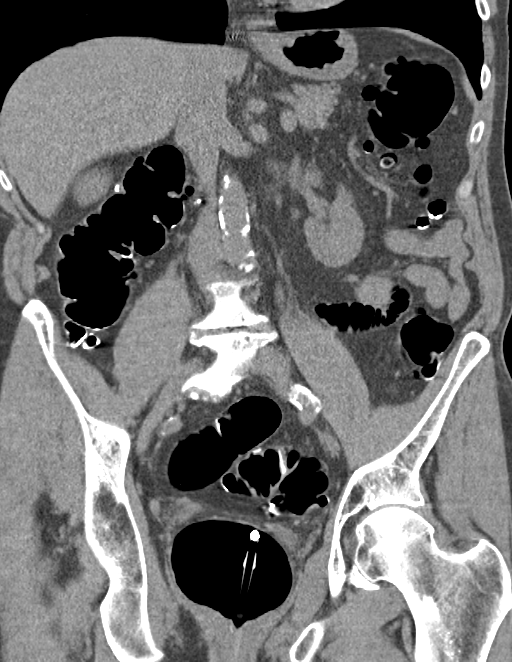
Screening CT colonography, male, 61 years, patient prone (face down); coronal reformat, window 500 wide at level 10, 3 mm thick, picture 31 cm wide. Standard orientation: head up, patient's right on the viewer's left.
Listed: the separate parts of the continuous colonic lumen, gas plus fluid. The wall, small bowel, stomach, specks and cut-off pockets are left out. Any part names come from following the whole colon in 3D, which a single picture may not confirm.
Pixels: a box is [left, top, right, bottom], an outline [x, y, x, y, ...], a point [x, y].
The open lumen of the colon shows in 12 places.
| Part | Side | Place | Width | Content |
| --- | --- | --- | --- | --- |
| hepatic flexure running into the ascending colon | on the patient's right | outline [162, 147, 181, 158, 180, 189, 164, 193, 179, 201, 180, 217, 167, 225, 152, 213, 150, 219, 163, 231, 163, 242, 152, 252, 136, 250, 133, 238, 119, 243, 128, 253, 105, 249, 117, 262, 130, 261, 131, 268, 119, 276, 124, 298, 111, 323, 79, 323, 67, 309, 85, 300, 62, 291, 60, 264, 67, 253, 61, 241, 74, 238, 77, 226, 89, 229, 90, 216, 103, 216, 111, 198, 128, 194, 125, 180, 137, 158, 156, 173, 147, 160] | 3.2 cm | gas-filled; some tagged residue lies along the wall |
| ascending colon | on the patient's right | [68, 324, 83, 339] | 0.5 cm | gas-filled; some tagged residue lies along the wall |
| sigmoid colon | near the midline | outline [249, 398, 262, 398, 275, 404, 280, 417, 272, 432, 247, 450, 235, 451, 228, 465, 211, 481, 189, 488, 175, 483, 171, 464, 177, 449, 191, 437, 201, 437, 212, 429, 225, 442, 221, 419, 232, 424, 232, 406] | 2.8 cm | gas-filled, no fluid |
| rectum | - | [173, 522, 251, 616] | 4.1 cm | gas, with bright residue at its wall |
| sigmoid colon | near the midline | [224, 475, 243, 491] | 0.6 cm | no fluid |
| sigmoid colon | near the midline | outline [268, 451, 276, 454, 278, 478, 274, 483, 271, 479, 269, 480, 267, 484, 267, 493, 264, 494, 262, 489, 256, 488, 252, 482, 241, 473, 240, 466, 242, 462, 246, 462, 252, 457, 260, 457, 261, 459, 264, 459, 266, 452] | 1.6 cm | no fluid |
| rectum | near the midline | outline [259, 532, 279, 546, 285, 556, 290, 578, 287, 592, 277, 605, 248, 618, 245, 613, 246, 603, 254, 571, 261, 565, 257, 564] | 2.2 cm | gas-filled; some tagged residue lies along the wall |
| sigmoid colon | near the midline | outline [308, 459, 312, 459, 316, 466, 311, 470, 311, 473, 317, 475, 321, 472, 325, 477, 325, 484, 320, 491, 314, 492, 312, 497, 313, 501, 308, 501, 308, 504, 301, 511, 295, 512, 293, 511, 293, 507, 297, 504, 292, 499, 292, 492, 289, 489, 281, 489, 280, 487, 284, 480, 294, 473, 301, 462, 307, 461] | 1.7 cm | filled with gas |
| descending colon near the left colic (splenic) flexure | on the patient's left | outline [410, 64, 444, 69, 452, 87, 452, 100, 438, 123, 425, 134, 396, 128, 405, 143, 392, 146, 384, 143, 374, 128, 372, 117, 382, 121, 385, 116, 377, 103, 379, 96, 366, 98, 363, 92, 366, 87, 373, 87, 379, 96, 384, 92, 398, 96, 400, 89, 389, 86, 389, 81] | 3.1 cm | filled with gas |
| junction of the sigmoid and descending colon | on the patient's left | outline [421, 317, 427, 317, 437, 327, 445, 325, 451, 330, 450, 339, 443, 349, 437, 349, 436, 347, 427, 348, 425, 353, 427, 361, 422, 364, 413, 359, 411, 352, 404, 344, 402, 336, 402, 330, 405, 325, 411, 320, 420, 319] | 1.9 cm | gas-filled, no fluid |
| descending colon | on the patient's left | [416, 167, 429, 181] | 0.8 cm | gas-filled, no fluid |
| descending colon | on the patient's left | [429, 201, 444, 214] | 0.7 cm | gas only |